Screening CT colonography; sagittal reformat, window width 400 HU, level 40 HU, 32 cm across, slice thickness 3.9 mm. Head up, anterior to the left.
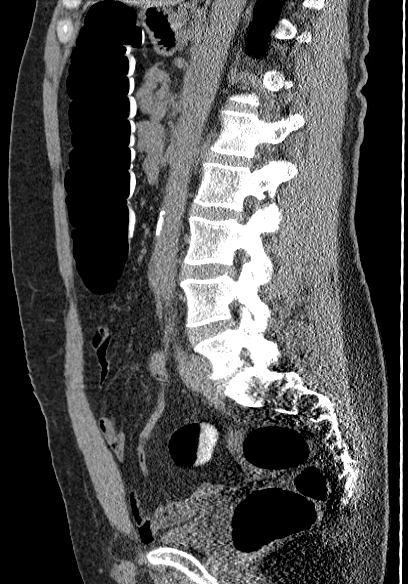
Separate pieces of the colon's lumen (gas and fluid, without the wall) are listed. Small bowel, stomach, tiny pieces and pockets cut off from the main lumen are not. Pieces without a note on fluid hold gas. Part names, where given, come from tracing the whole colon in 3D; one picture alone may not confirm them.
In pixels: boxes by their left, top, right and bottom edges, outlines as x,y pairs in turn, points as (x, y).
Patient supine (lying on the back): fluid settles along the posterior wall.
The plane lies 3 cm left of the midline. Colon lumen: 5 pieces.
1. Loop of colon: (l=65, t=1, r=141, b=291); 4.3 cm wide; about 5% fluid, tagged (340 HU), up to 6 mm deep, fluid at (l=126, t=56, r=135, b=74), (l=127, t=97, r=136, b=117), (l=128, t=121, r=134, b=131), (l=128, t=135, r=133, b=144), (l=128, t=173, r=135, b=194) and (l=127, t=207, r=134, b=235).
2. Loop of colon: outline (193,424,209,424,214,426,217,432,217,440,213,446,198,446,194,444,191,459,202,460,193,460,189,464,187,458,182,454,179,455,180,462,174,457,171,451,171,442,174,434,178,430); 1.9 cm wide; about 40% fluid, about 170 HU, up to 18 mm deep, fluid at (l=195, t=424, r=217, b=446).
3. Rectum: (l=234, t=490, r=313, b=550); 3.8 cm wide.
4. Loop of colon: (l=246, t=428, r=305, b=467); 3.0 cm wide.
5. Loop of colon: outline (309,471,312,471,313,475,316,474,323,479,326,479,330,490,329,495,323,495,318,498,313,495,312,496,302,492,299,489,299,477,301,477,304,474,306,477); 1.7 cm wide; a trace of fluid.